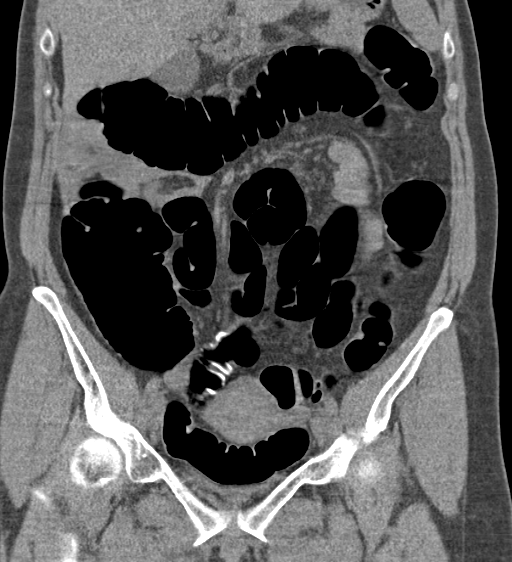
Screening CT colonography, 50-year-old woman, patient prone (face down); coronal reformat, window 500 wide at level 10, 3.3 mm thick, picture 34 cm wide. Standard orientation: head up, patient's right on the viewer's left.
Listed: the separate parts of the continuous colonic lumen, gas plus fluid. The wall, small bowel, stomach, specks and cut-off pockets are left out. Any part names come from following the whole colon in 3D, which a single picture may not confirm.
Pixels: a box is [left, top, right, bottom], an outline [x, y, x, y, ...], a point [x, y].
The open lumen of the colon shows in 12 places.
| Part | Side | Place | Width | Content |
| --- | --- | --- | --- | --- |
| cecum near the ascending colon | on the patient's right | outline [115, 196, 122, 202, 135, 199, 146, 204, 149, 212, 134, 226, 135, 234, 142, 235, 144, 226, 158, 215, 170, 235, 169, 245, 152, 251, 150, 256, 161, 255, 159, 264, 166, 270, 174, 294, 174, 303, 164, 312, 168, 314, 175, 308, 183, 311, 190, 322, 192, 346, 163, 368, 132, 362, 105, 336, 65, 256, 64, 220, 69, 218, 85, 234, 93, 228, 72, 209, 91, 201, 106, 206] | 5.4 cm | no fluid |
| hepatic flexure | on the patient's right | [79, 92, 97, 117] | 1.1 cm | gas-filled, no fluid |
| cecum-ascending junction | on the patient's right | [85, 186, 114, 194] | 0.4 cm | gas only |
| transverse colon running into the hepatic flexure | across the midline | outline [294, 47, 307, 47, 318, 58, 327, 50, 349, 57, 370, 83, 374, 101, 350, 113, 344, 102, 322, 108, 316, 98, 308, 112, 297, 104, 295, 118, 282, 105, 282, 122, 273, 117, 275, 132, 262, 134, 256, 122, 250, 143, 241, 129, 241, 149, 230, 157, 221, 151, 221, 163, 207, 173, 191, 171, 188, 161, 177, 168, 150, 164, 136, 155, 136, 144, 124, 151, 109, 143, 103, 121, 109, 86, 145, 80, 164, 91, 165, 103, 171, 97, 181, 101, 185, 113, 187, 101, 199, 103, 209, 124, 205, 103, 225, 103, 235, 119, 264, 100, 259, 80, 270, 77, 275, 57, 282, 52, 287, 57] | 3.9 cm | gas-filled, no fluid |
| sigmoid colon | on the patient's right | outline [204, 369, 220, 373, 223, 377, 223, 381, 218, 384, 216, 391, 212, 392, 209, 388, 205, 391, 203, 388, 195, 387, 199, 385, 200, 380, 203, 380, 205, 374] | 1.1 cm | both gas and fluid |
| sigmoid colon | near the midline | [203, 333, 255, 372] | 1.8 cm | both gas and fluid |
| sigmoid colon | near the midline | outline [275, 366, 285, 367, 290, 371, 293, 399, 292, 403, 287, 407, 282, 407, 280, 404, 281, 401, 286, 399, 282, 396, 276, 396, 261, 380, 262, 373, 269, 367] | 1.7 cm | gas only |
| sigmoid colon | on the patient's left | [301, 372, 311, 391] | 0.6 cm | filled with gas |
| transverse colon | on the patient's left | [321, 210, 354, 274] | 2.1 cm | no fluid |
| junction of the sigmoid and descending colon | on the patient's left | outline [367, 320, 377, 320, 387, 324, 389, 326, 389, 340, 387, 341, 381, 337, 378, 338, 376, 347, 384, 349, 383, 351, 376, 359, 372, 360, 369, 365, 357, 369, 346, 359, 346, 349, 353, 342, 362, 343, 365, 338, 370, 337, 369, 333, 365, 331, 363, 327] | 1.7 cm | gas-filled, no fluid |
| left colic (splenic) flexure | on the patient's left | outline [375, 28, 392, 30, 412, 49, 425, 56, 429, 67, 427, 78, 433, 79, 436, 85, 433, 98, 427, 106, 413, 105, 402, 91, 410, 84, 408, 80, 405, 79, 395, 87, 385, 78, 393, 68, 377, 65, 366, 53, 366, 38] | 2.4 cm | filled with gas |
| transverse colon | on the patient's left | [384, 182, 443, 248] | 3.5 cm | no fluid |